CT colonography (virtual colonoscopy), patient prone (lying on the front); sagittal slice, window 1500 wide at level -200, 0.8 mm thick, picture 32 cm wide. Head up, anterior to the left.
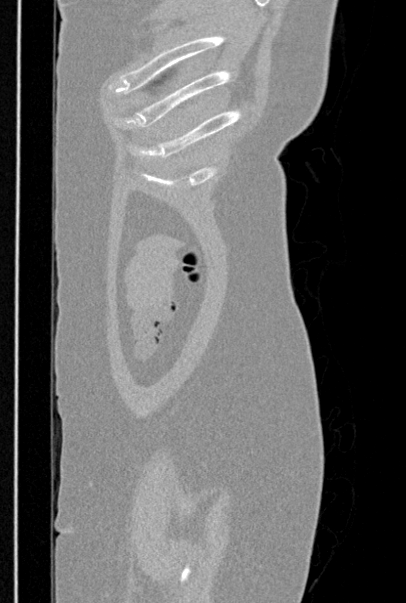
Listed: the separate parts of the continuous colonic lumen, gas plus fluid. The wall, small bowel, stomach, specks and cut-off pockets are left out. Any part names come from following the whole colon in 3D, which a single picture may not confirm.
In pixels: boxes by their left, top, right and bottom edges, outlines as x,y pairs in turn, points as (x, y).
The plane lies 15 cm left of the midline. One piece of colon lumen.
| Part | Place | Width | Content |
| --- | --- | --- | --- |
| descending colon | (l=184, t=254, r=194, b=264) | 0.7 cm | no fluid |